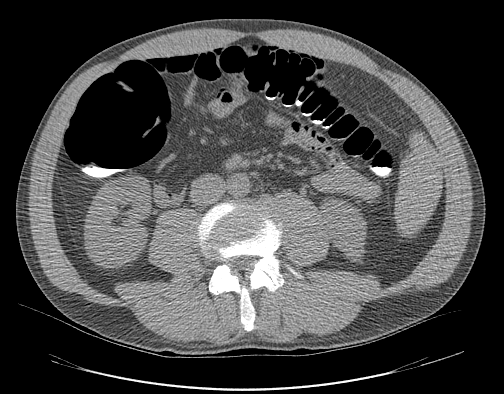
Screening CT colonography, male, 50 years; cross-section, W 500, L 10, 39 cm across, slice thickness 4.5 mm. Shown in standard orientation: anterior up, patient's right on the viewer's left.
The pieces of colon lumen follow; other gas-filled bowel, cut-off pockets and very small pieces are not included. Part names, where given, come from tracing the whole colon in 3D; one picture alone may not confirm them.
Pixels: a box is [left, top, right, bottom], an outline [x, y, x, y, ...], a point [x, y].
Patient supine (face up): fluid settles along the back wall.
Height: about 3 cm above the top of the iliac crests. 11 separate pieces of colon lumen.
1. Colonic loop, on the patient's right: [65, 61, 168, 176]; 5.4 cm wide; about 5% fluid, tagged bright, near 800 HU, up to 12 mm deep, fluid at [80, 162, 122, 176].
2. Colonic loop, near the midline: [221, 47, 244, 71]; 1.7 cm wide; gas only.
3. Colonic loop, on the patient's left: outline [263, 47, 267, 50, 266, 54, 269, 57, 273, 54, 270, 64, 274, 68, 278, 64, 277, 52, 280, 50, 287, 54, 285, 60, 287, 64, 290, 63, 292, 54, 298, 57, 299, 67, 306, 59, 312, 63, 312, 72, 303, 78, 304, 82, 298, 86, 291, 103, 283, 101, 286, 93, 279, 89, 274, 95, 267, 95, 271, 87, 269, 79, 264, 81, 262, 88, 249, 87, 251, 82, 246, 75, 249, 61, 257, 56]; 2.2 cm wide; gas-filled; some tagged residue lies along the wall.
4. Colonic loop, on the patient's left: [300, 84, 312, 100]; 0.4 cm wide; gas-filled, no fluid.
5. Colonic loop, on the patient's left: outline [319, 90, 324, 92, 326, 94, 326, 97, 318, 102, 310, 111, 303, 111, 302, 108, 304, 104]; 0.7 cm wide; gas, with bright residue at its wall.
6. Colonic loop, on the patient's left: [313, 99, 335, 119]; 0.7 cm wide; gas, with bright residue at its wall.
7. Colonic loop, on the patient's left: [324, 108, 343, 125]; 0.4 cm wide; no fluid.
8. Colonic loop, on the patient's left: outline [348, 115, 352, 117, 357, 124, 345, 135, 336, 137, 333, 136, 330, 133, 331, 128, 345, 116]; 1.2 cm wide; no fluid.
9. Colonic loop, on the patient's left: outline [364, 128, 367, 129, 372, 135, 370, 141, 360, 153, 355, 154, 348, 152, 345, 149, 345, 143, 356, 132]; 1.4 cm wide; no fluid.
10. Colonic loop, on the patient's left: [365, 142, 378, 157]; 0.5 cm wide; gas-filled, no fluid.
11. Colonic loop, on the patient's left: [373, 153, 389, 174]; 1.1 cm wide; fluid fills about 50%, contrast-tagged, about 990 HU, up to 8 mm deep, fluid at [373, 165, 389, 174].